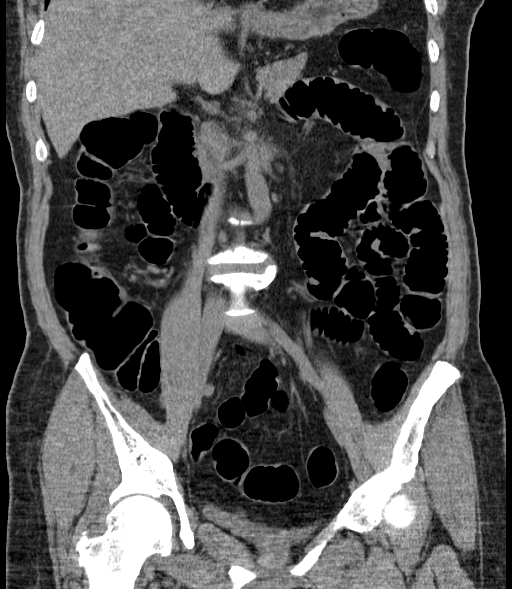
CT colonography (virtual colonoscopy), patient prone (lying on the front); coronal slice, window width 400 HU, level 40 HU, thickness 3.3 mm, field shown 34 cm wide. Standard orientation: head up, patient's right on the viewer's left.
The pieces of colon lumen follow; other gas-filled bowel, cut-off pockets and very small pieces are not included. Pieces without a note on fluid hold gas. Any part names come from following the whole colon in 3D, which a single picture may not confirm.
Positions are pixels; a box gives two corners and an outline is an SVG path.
10 separate pieces of colon lumen.
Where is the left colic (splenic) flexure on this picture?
On the patient's left, outline M361 30L368 31L372 36L379 30L395 31L405 37L417 57L418 72L414 87H397L387 72L377 68L373 58L367 65H363L350 62L343 56L341 45L344 37Z, 2.5 cm wide.
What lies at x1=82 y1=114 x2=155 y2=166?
Hepatic flexure, 2.7 cm wide.
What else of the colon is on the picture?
Cecum, on the patient's right, outline M65 265L87 270L86 282L106 279L114 285L117 298L109 313L112 322L131 305L143 308L148 314L150 322L144 334L110 368L101 364L87 336L75 335L78 325L58 298L56 275Z, 2.9 cm wide.
Ascending colon, on the patient's right, x1=74 y1=207 x2=107 y2=227, 1.3 cm wide.
Ascending colon near the hepatic flexure, on the patient's right, x1=77 y1=182 x2=108 y2=205, 1.3 cm wide.
Ascending colon near the hepatic flexure, on the patient's right, outline M84 159L96 165L102 166L110 174L107 177L84 174L79 169V163Z, 0.9 cm wide.
Sigmoid colon, near the midline, x1=215 y1=441 x2=247 y2=477, 1.7 cm wide.
Sigmoid colon, on the patient's left, x1=245 y1=467 x2=296 y2=500, 2.0 cm wide.
Sigmoid colon, on the patient's left, x1=309 y1=448 x2=334 y2=484, 1.6 cm wide.
Junction of the sigmoid and descending colon, on the patient's left, outline M386 367L391 372H401L405 377L406 382L399 398L395 403L388 407H386L388 405L384 400L374 398L372 393L375 387L373 382L375 377Z, 1.9 cm wide.